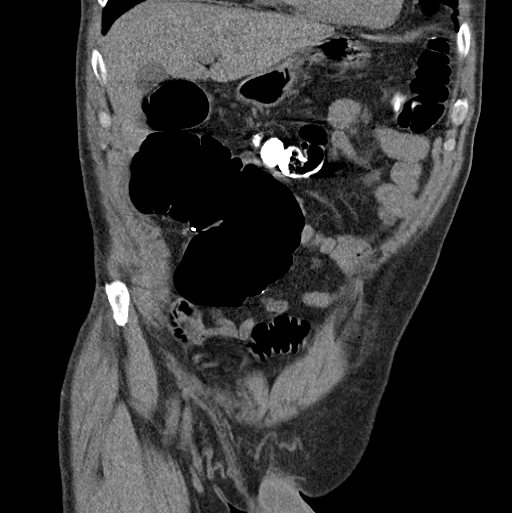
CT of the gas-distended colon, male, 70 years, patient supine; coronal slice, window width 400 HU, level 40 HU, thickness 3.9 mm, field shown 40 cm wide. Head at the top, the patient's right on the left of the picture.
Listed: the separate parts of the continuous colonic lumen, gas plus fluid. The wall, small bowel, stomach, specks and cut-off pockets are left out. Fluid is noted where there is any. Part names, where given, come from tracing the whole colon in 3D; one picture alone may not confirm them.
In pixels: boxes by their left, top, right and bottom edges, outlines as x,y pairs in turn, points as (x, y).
Colon lumen: 7 pieces.
1. Stretch from the ascending colon to the cecum, on the patient's right: outline (176,132,196,136,200,147,203,137,213,139,226,149,230,161,240,162,239,173,250,165,268,174,288,190,302,216,298,243,288,253,291,261,287,269,258,293,246,295,238,302,197,303,186,297,176,283,176,273,191,242,202,232,220,227,225,221,223,217,198,228,190,219,174,216,171,202,162,212,152,204,146,212,133,201,132,167,135,157,143,154,143,143,152,134); 5.9 cm wide.
2. Right colic (hepatic) flexure, on the patient's right: (l=151, t=82, r=207, b=129); 3.5 cm wide.
3. Sigmoid colon, near the midline: outline (281,317,287,318,289,326,292,325,293,319,295,320,295,326,298,329,295,349,293,349,293,342,290,339,287,343,287,349,284,350,279,345,276,351,274,345,271,343,268,347,268,352,266,352,254,338,254,331,258,326,263,325,269,334,271,332,271,326,274,330,276,329,275,320); 1.4 cm wide.
4. Transverse colon, near the midline: outline (272,140,278,141,284,151,291,147,297,149,297,153,305,159,307,157,303,151,303,143,317,142,323,148,322,159,317,168,311,172,298,176,288,175,277,164,268,163,262,155,262,149); 1.8 cm wide; both gas and fluid.
5. Transverse colon, on the patient's left: (l=400, t=108, r=409, b=125); 0.7 cm wide.
6. Transverse colon near the splenic flexure, on the patient's left: outline (427,53,446,57,447,60,439,61,441,65,448,68,447,81,439,83,445,88,446,96,443,99,431,95,429,97,441,109,440,114,424,130,415,131,412,128,411,115,424,104,424,101,419,97,421,92,414,88,414,82,419,76,420,63); 2.0 cm wide.
7. Splenic flexure, on the patient's left: (l=433, t=40, r=445, b=49); 0.7 cm wide.